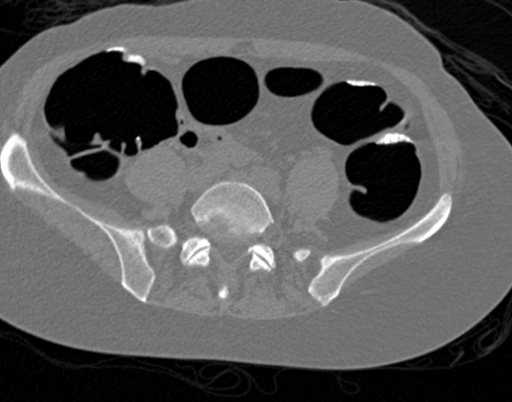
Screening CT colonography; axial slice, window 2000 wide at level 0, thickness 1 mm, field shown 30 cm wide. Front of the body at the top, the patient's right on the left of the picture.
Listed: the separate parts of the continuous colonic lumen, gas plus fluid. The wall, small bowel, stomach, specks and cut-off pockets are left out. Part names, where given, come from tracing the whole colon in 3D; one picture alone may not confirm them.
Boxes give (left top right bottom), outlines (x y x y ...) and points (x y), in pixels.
The fluid lies against the front wall of the bowel, so the patient is prone (face down).
Height: about 2 cm below the iliac crests. 6 separate pieces of colon lumen.
1. Cecum, on the patient's right: (45 47 177 154); 4.5 cm wide; under 5% fluid, tagged bright, near 810 HU, up to 8 mm deep, fluid at (106 47 125 53) and (126 54 143 66).
2. Cecum, on the patient's right: (71 151 117 178); 1.5 cm wide; no fluid.
3. Sigmoid colon, near the midline: (183 57 257 124); 3.9 cm wide; gas only.
4. Sigmoid colon, on the patient's left: (266 68 321 95); 1.6 cm wide; filled with gas.
5. Sigmoid colon, on the patient's left: (312 81 402 144); 3.5 cm wide; fluid fills about 5%, tagged (830 HU), up to 4 mm deep, fluid at (348 81 377 86).
6. Sigmoid-descending junction, on the patient's left: (346 133 420 220); 3.5 cm wide; fluid fills about 5%, tagged (980 HU), up to 8 mm deep, fluid at (377 133 411 145).